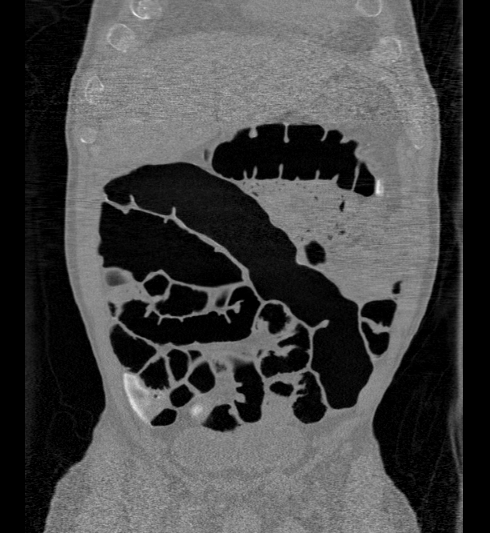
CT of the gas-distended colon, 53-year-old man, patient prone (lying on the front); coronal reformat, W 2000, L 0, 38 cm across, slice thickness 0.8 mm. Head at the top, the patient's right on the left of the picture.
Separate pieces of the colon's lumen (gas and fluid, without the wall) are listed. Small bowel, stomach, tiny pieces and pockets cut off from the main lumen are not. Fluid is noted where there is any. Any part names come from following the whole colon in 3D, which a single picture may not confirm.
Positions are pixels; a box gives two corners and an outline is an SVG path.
The open lumen of the colon shows in 4 places.
Loop of colon, on the patient's right, at outline M104 202L123 214L139 210L163 218L164 223L171 220L211 246L214 252L223 254L239 269L241 280L204 286L174 279L159 268L150 270L139 281L131 270L105 266L104 256L99 252Z: 4.7 cm wide. Loop of colon, across the midline, at outline M181 162L230 182L252 198L270 224L281 230L294 246L295 264L320 273L344 299L356 305L357 330L372 367L353 405L331 406L320 373L311 366L314 335L328 326V320L324 318L310 326L293 314L285 302L264 299L250 277V269L212 234L186 225L176 215L175 207L165 214L139 206L131 193L125 203L108 198L105 187L116 178L142 166Z: 4.4 cm wide, almost all gas. Loop of colon, on the patient's left, at x1=212 y1=124 x2=356 y2=188: 3.1 cm wide. Loop of colon, on the patient's left, at outline M362 163L373 177V191L369 195H364L354 190L357 185L356 183L360 173V166Z: 1.2 cm wide, gas-filled; some tagged residue lies along the wall.